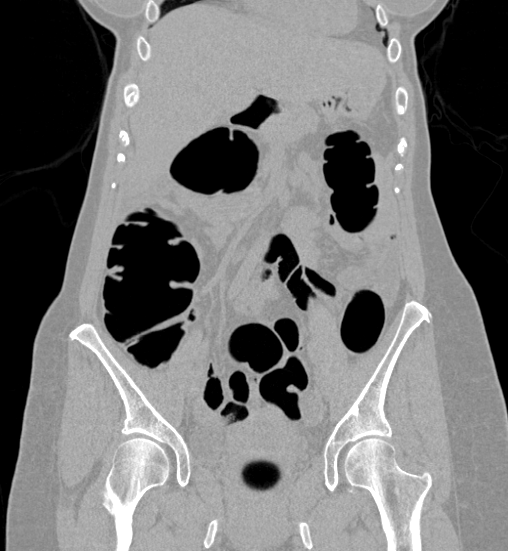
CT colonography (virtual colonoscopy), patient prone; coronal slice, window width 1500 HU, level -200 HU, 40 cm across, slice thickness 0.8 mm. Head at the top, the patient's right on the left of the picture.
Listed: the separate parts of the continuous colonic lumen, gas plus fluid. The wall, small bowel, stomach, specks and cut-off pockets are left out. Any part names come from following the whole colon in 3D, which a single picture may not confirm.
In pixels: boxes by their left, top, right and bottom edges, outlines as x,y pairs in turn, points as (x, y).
Colon lumen: 8 pieces.
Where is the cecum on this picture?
Stretch from the ascending colon to the cecum, on the patient's right, outline (147,209,179,232,180,236,166,241,168,245,187,242,193,248,198,271,192,282,168,281,171,289,191,291,190,301,182,311,119,341,105,323,105,314,111,312,103,292,106,277,120,282,123,277,116,273,125,267,117,263,109,267,108,256,111,248,120,250,124,246,112,243,118,226,146,226,146,220,128,219,135,213,147,213), 4.4 cm wide, filled with gas; on the patient's right, outline (177,324,180,324,179,328,183,333,167,360,163,360,156,366,150,367,139,362,134,354,128,350,129,347,138,343,143,336), 2.4 cm wide, filled with gas.
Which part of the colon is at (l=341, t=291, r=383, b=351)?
Sigmoid-descending junction, 3.1 cm wide, filled with gas.
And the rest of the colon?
Transverse colon near the right colic (hepatic) flexure, on the patient's right, (l=170, t=127, r=257, b=194), 4.3 cm wide, filled with gas.
Sigmoid colon, near the midline, (l=230, t=324, r=281, b=372), 3.0 cm wide, no fluid.
Rectum, near the midline, (l=244, t=463, r=277, b=487), 1.8 cm wide, filled with gas.
Sigmoid colon, near the midline, outline (290,357,295,357,300,363,307,380,305,387,302,389,293,383,285,387,287,392,296,394,298,418,289,417,278,405,267,400,260,392,262,378,275,370,283,369), 2.0 cm wide, gas-filled, no fluid.
Transverse colon, on the patient's left, (l=323, t=131, r=377, b=231), 3.4 cm wide, no fluid.